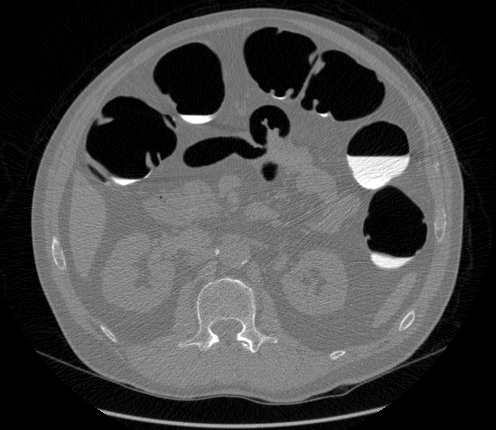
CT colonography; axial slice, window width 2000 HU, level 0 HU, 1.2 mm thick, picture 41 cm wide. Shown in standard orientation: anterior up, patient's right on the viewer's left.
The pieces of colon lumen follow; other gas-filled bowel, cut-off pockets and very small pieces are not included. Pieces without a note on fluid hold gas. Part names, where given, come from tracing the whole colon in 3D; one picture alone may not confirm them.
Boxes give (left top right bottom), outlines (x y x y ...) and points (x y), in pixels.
Position: supine (lying on the back), as the fluid layers on the posterior side.
The slice lies about 11 cm above the iliac crests. 6 separate pieces of colon lumen.
1. Ascending colon, on the patient's right: outline (117 97 138 99 155 110 176 139 170 154 162 159 158 151 155 153 157 165 147 150 144 164 148 171 126 184 116 183 112 179 114 173 95 159 86 146 94 123 100 126 114 119 105 116 102 110); 4.2 cm wide; under 5% fluid, tagged (970 HU), up to 9 mm deep, fluid at (112 174 138 184).
2. Transverse colon near the hepatic flexure, on the patient's right: (154 43 223 114); 4.8 cm wide; gas, with bright residue at its wall.
3. Transverse colon, on the patient's left: (244 28 315 97); 4.6 cm wide; gas-filled; some tagged residue lies along the wall.
4. Transverse colon, on the patient's left: outline (328 51 344 53 357 64 373 71 376 80 382 83 382 99 371 112 342 120 336 119 330 110 317 111 320 102 317 98 312 99 309 109 302 105 310 79 325 66 322 55); 4.5 cm wide; gas, with bright residue at its wall.
5. Transverse colon, on the patient's left: (347 122 408 189); 4.7 cm wide; 50% of it is fluid, tagged bright, near 890 HU, up to 30 mm deep, fluid at (347 153 408 189).
6. Descending colon, on the patient's left: (364 187 425 268); 4.4 cm wide; fluid fills about 15%, tagged (820 HU), up to 16 mm deep, fluid at (371 250 412 268).
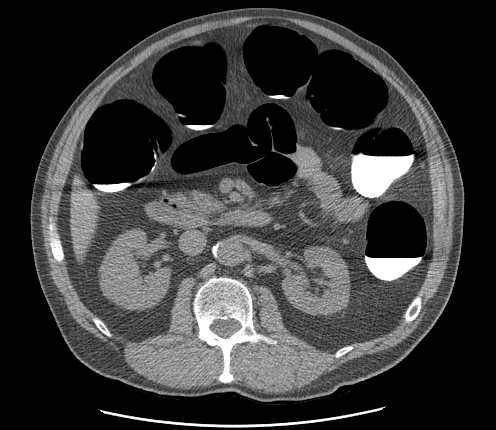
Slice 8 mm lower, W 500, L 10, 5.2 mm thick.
The open lumen of the colon shows in 8 places.
1. Ascending colon, on the patient's right: (82 102 167 190); 4.9 cm wide; fluid fills about 5%, contrast-tagged, about 1210 HU, up to 10 mm deep, fluid at (95 179 132 190).
2. Transverse colon, on the patient's right: outline (175 50 187 50 197 60 199 72 220 104 219 114 213 122 184 122 190 116 176 110 157 87 155 68); 3.6 cm wide; gas-filled; some tagged residue lies along the wall.
3. Transverse colon, near the midline: (212 52 221 77); 0.7 cm wide.
4. Transverse colon, near the midline: (216 81 223 98); 0.5 cm wide.
5. Transverse colon, on the patient's left: (248 27 315 95); 4.4 cm wide; gas-filled; some tagged residue lies along the wall.
6. Transverse colon, on the patient's left: (309 51 386 126); 4.5 cm wide.
7. Transverse colon, on the patient's left: (357 130 412 196); 3.6 cm wide; 70% of it is fluid, tagged bright, near 900 HU, up to 36 mm deep, fluid at (357 153 412 196).
8. Descending colon, on the patient's left: (366 202 425 279); 4.1 cm wide; 25% of it is fluid, tagged bright, near 880 HU, up to 21 mm deep, fluid at (366 255 420 279).
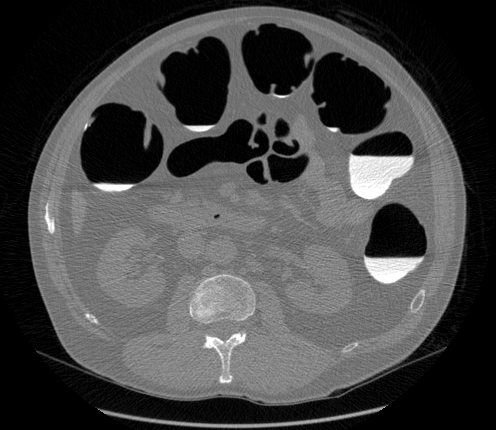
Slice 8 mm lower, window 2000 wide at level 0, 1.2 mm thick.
Colon lumen: 6 pieces.
1. Ascending colon, on the patient's right: (81 103 162 190); 5.2 cm wide; fluid fills about 5%, tagged bright, near 1130 HU, up to 9 mm deep, fluid at (94 180 133 190).
2. Transverse colon, near the midline: (161 37 229 124); 5.1 cm wide; gas, with bright residue at its wall.
3. Transverse colon, on the patient's left: (242 24 312 94); 4.4 cm wide; gas-filled; some tagged residue lies along the wall.
4. Transverse colon, on the patient's left: (312 53 390 133); 4.8 cm wide; gas-filled; some tagged residue lies along the wall.
5. Transverse colon, on the patient's left: (350 132 412 199); 3.9 cm wide; 70% of it is fluid, contrast-tagged, about 910 HU, up to 39 mm deep, fluid at (350 153 412 199).
6. Descending colon, on the patient's left: (365 204 425 282); 4.6 cm wide; about 30% fluid, tagged (920 HU), up to 23 mm deep, fluid at (365 255 422 282).